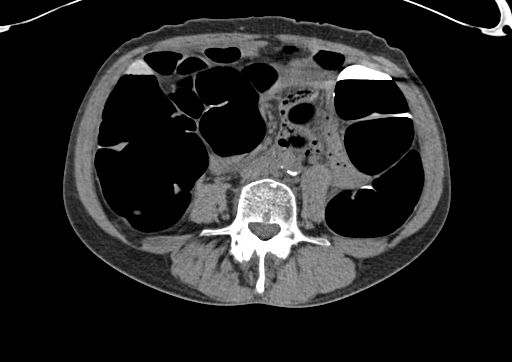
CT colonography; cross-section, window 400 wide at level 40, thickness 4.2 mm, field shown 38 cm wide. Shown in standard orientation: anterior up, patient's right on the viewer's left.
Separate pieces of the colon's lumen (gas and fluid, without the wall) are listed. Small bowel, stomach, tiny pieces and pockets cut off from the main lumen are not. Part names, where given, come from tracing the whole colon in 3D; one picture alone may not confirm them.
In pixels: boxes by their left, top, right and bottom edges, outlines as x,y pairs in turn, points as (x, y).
Patient prone: fluid settles along the front wall.
Height: about 1 cm above the top of the iliac crests. 6 separate pieces of colon lumen.
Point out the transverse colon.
Near the midline, (l=196, t=70, r=264, b=153), 3.6 cm wide, gas-filled, no fluid; on the patient's left, (l=335, t=66, r=406, b=117), 3.5 cm wide, about 20% fluid, contrast-tagged, about 1640 HU, up to 11 mm deep, fluid at (l=339, t=66, r=388, b=80); on the patient's left, (l=345, t=118, r=412, b=173), 3.6 cm wide, gas-filled; some tagged residue lies along the wall.
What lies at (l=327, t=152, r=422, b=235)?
Descending colon, 3.1 cm wide, no fluid.
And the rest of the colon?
Cecum near the ascending colon, on the patient's right, outline (134,62,147,67,158,91,172,106,167,116,175,120,185,117,194,123,193,129,184,127,182,131,194,134,206,153,206,166,189,188,176,180,171,183,175,198,188,196,177,219,155,229,143,229,133,221,148,215,150,209,125,206,122,213,111,206,96,165,100,150,119,154,133,141,130,137,101,144,99,136,110,95,119,92,116,86), 4.6 cm wide, a little fluid, about 140 HU, up to 11 mm deep, fluid at (l=125, t=62, r=150, b=76).
Cecum, on the patient's right, outline (186,94,193,96,200,104,201,108,198,115,192,116,187,113,175,101,175,97,181,98), 1.2 cm wide, filled with gas.